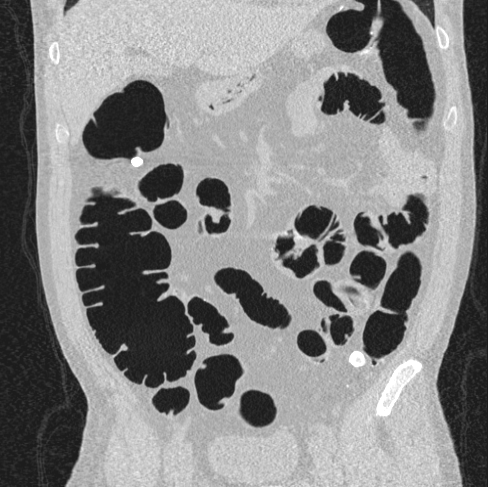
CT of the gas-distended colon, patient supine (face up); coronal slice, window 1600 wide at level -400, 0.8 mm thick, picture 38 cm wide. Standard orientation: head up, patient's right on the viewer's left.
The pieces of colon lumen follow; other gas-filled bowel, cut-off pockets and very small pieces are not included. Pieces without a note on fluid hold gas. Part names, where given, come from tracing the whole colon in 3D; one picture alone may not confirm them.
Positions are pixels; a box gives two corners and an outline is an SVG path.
Colon lumen: 7 pieces.
Ascending colon near the cecum, on the patient's right, at outline M96 190L133 204L118 215L146 212L150 227L130 235L156 232L167 242L168 265L141 273L167 275L155 281L168 284L156 301L175 297L192 325L185 337L193 336L194 344L184 354L193 351L195 357L175 380L164 370L154 387L145 384L147 373L140 383L130 380L128 367L120 369L114 359L128 346L123 342L108 352L90 324L87 309L103 302L85 305L83 295L105 285L80 289L77 270L96 265H78L76 254L100 246L80 244L75 236L98 226L80 218L86 206L96 204L89 201L99 195Z: 4.8 cm wide. Transverse colon near the hepatic flexure, on the patient's right, at x1=83 y1=81 x2=165 y2=158: 4.4 cm wide, gas, with bright residue at its wall. Sigmoid colon, on the patient's right, at x1=195 y1=355 x2=241 y2=409: 2.7 cm wide. Rectosigmoid region, near the midline, at x1=241 y1=391 x2=275 y2=426: 2.4 cm wide. Splenic flexure, on the patient's left, at x1=327 y1=0 x2=376 y2=51: 3.1 cm wide, gas-filled; some tagged residue lies along the wall. Descending colon near the sigmoid colon, on the patient's left, at outline M407 253L417 259L420 267L418 288L404 311L406 319L403 320L405 328L401 340L388 353L376 357L365 350L363 335L366 323L376 311L393 315L399 313L384 307L381 301L390 276L398 267L401 257Z: 2.9 cm wide. Descending colon running into the splenic flexure, on the patient's left, at outline M381 0L397 2L421 40L433 89L431 112L427 117L408 116L409 109L398 101V90L387 81L378 46L385 19L380 15Z: 3.4 cm wide.